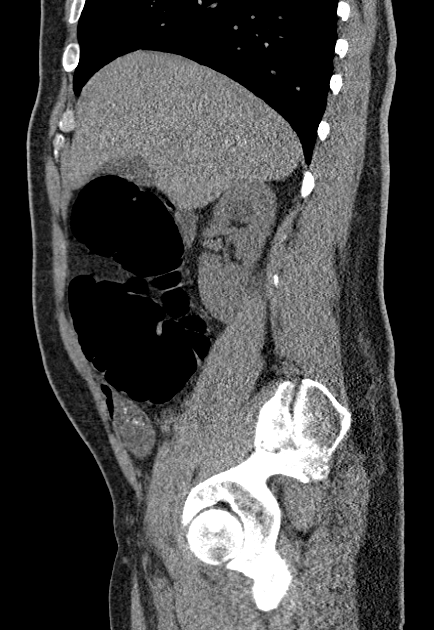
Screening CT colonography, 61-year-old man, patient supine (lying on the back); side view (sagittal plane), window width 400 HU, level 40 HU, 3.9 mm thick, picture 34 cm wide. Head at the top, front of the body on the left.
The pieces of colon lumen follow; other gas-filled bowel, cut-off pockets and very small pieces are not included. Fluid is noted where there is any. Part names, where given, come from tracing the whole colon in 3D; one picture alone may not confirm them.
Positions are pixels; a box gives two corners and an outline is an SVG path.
The plane lies 6 cm right of the midline. The open lumen of the colon shows in 6 places.
| Part | Place | Width |
| --- | --- | --- |
| ascending colon near the cecum | outline M81 278L90 279V293L102 282L120 286L138 282L143 287L141 291L125 288L123 292L128 297L146 298L161 309L160 318L153 322L156 338L163 337L166 322L180 328L195 367L167 399L155 401L151 395L135 399L109 382L108 369L95 366V354L87 357L70 299L72 283Z | 5.4 cm |
| hepatic flexure | x1=73 y1=177 x2=181 y2=275 | 4.8 cm |
| ascending colon near the hepatic flexure | x1=158 y1=275 x2=174 y2=285 | 0.7 cm |
| ascending colon | x1=168 y1=292 x2=185 y2=315 | 1.2 cm |
| ascending colon | x1=183 y1=318 x2=202 y2=331 | 0.9 cm |
| ascending colon | outline M189 332L201 335L207 341L204 352L200 355L190 339Z | 1.1 cm |